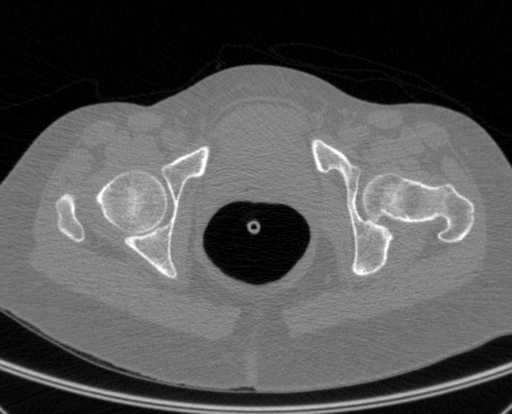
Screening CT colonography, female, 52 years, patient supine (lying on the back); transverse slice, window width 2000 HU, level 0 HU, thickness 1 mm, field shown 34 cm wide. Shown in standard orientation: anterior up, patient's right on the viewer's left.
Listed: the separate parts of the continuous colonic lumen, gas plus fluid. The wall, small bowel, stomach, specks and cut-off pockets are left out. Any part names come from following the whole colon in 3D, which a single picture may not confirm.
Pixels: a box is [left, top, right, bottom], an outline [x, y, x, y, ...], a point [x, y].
Level: about 15 cm below the iliac crests. The open lumen of the colon shows in one place.
1. Rectum, near the midline: [204, 202, 309, 283]; 5.2 cm wide; no fluid.